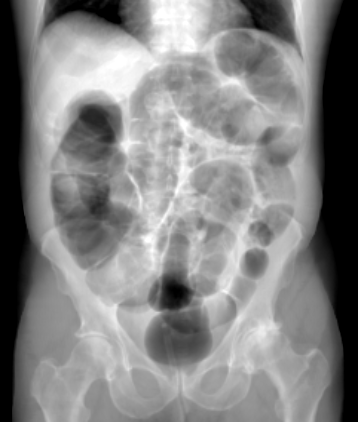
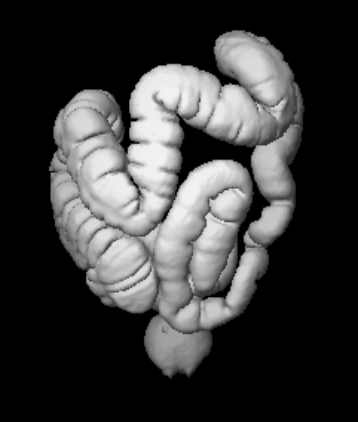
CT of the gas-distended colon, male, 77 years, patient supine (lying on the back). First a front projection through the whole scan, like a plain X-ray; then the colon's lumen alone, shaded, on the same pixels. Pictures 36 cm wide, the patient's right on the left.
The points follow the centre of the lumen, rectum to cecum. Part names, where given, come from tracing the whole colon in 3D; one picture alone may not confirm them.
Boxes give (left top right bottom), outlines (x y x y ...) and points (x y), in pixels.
Rectum: (167 370) -> (172 339) -> (186 310) -> (177 297).
Rectosigmoid region: (177 297) -> (172 292) -> (175 274).
Sigmoid colon: (175 274) -> (183 242) -> (203 224) -> (224 254) -> (207 285) -> (204 270) -> (218 231) -> (235 196) -> (228 172) -> (195 191) -> (180 228) -> (172 262) -> (173 295) -> (191 320) -> (228 313) -> (243 281) -> (255 262) -> (250 253).
Junction of the sigmoid and descending colon: (250 253) -> (259 230) -> (277 218) -> (277 206).
Descending colon: (277 206) -> (272 172) -> (276 144) -> (284 126) -> (284 100) -> (264 68).
Splenic flexure: (264 68) -> (238 44) -> (240 55).
Transverse colon: (240 55) -> (262 74) -> (278 108) -> (252 128) -> (219 114) -> (191 91) -> (155 89) -> (156 126) -> (157 164) -> (156 202) -> (128 217) -> (102 188) -> (92 156) -> (84 138).
Right colic (hepatic) flexure: (84 138) -> (90 112) -> (102 126).
Ascending colon: (102 126) -> (73 146) -> (78 167) -> (86 201) -> (77 206) -> (96 231).
Upper cecum or lowest ascending colon: (96 231) -> (117 249).
Cecum: (117 249) -> (133 281).
Centerline length 211 cm. Lumen volume: 2,660 mL gas, 280 mL fluid. The lumen is widest in the rectum (4.8 cm). Above the top of the iliac crests, the splenic flexure rises 16 cm and the hepatic flexure 9 cm. The sigmoid colon loops up to 3 cm above the top of the iliac crests.